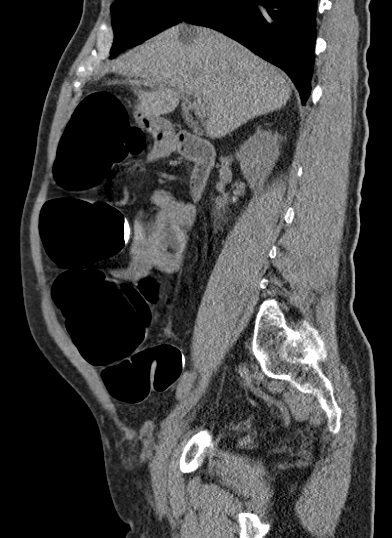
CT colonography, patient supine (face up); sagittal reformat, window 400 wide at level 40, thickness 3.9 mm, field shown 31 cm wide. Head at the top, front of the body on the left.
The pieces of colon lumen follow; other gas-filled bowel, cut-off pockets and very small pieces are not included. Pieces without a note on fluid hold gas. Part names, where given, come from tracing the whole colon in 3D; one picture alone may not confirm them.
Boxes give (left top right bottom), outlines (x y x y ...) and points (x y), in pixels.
The plane lies 4 cm right of the midline. 5 separate pieces of colon lumen.
1. Colonic loop: (40 199 123 266); 5.0 cm wide; gas-filled; some tagged residue lies along the wall.
2. Colonic loop: outline (74 271 80 272 80 276 87 271 101 273 103 278 98 284 114 291 127 305 142 334 129 353 108 362 91 363 80 352 67 328 74 308 65 314 53 295 58 278); 5.0 cm wide.
3. Colonic loop: outline (95 93 117 100 127 127 141 132 142 147 133 152 122 140 120 145 126 155 113 161 103 176 88 186 69 188 54 173 58 149 78 107); 4.5 cm wide.
4. Colonic loop: outline (160 346 170 346 178 351 181 363 177 376 162 389 156 388 158 357 154 355 149 362 146 395 137 401 126 401 116 397 104 379 105 370 117 367 125 361 131 366 134 364 135 356); 2.8 cm wide.
5. Colonic loop: outline (130 288 139 295 146 305 148 313 148 318 146 321 144 320 138 306 129 291); 0.7 cm wide.